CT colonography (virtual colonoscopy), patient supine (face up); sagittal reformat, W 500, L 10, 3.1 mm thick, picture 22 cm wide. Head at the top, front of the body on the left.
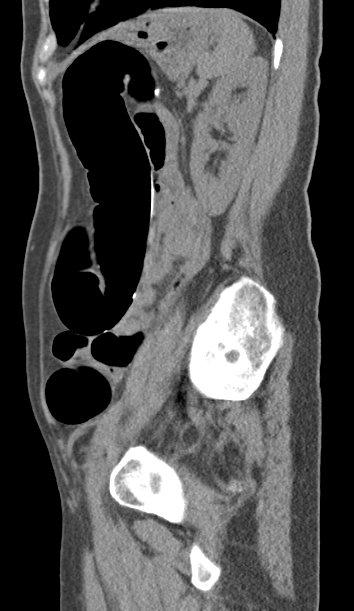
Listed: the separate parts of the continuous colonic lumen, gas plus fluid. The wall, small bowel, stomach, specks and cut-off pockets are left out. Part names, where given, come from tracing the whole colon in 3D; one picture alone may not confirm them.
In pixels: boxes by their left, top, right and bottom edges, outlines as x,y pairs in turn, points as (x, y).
The plane lies 6 cm left of the midline. 2 separate pieces of colon lumen.
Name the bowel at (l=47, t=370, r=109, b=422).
Sigmoid colon near the descending colon, 3.0 cm wide, gas only.
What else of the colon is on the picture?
Left colic (splenic) flexure running into the transverse colon, outline (105,41,134,50,146,64,143,85,147,93,140,96,132,91,133,75,125,71,116,94,143,148,154,194,130,302,108,328,80,333,62,319,53,293,66,241,74,233,84,238,82,249,87,263,64,274,93,275,103,298,107,297,108,285,98,249,95,216,101,202,91,191,88,174,92,170,83,163,69,132,64,112,64,79,78,58), 3.8 cm wide, a little fluid, tagged bright, near 220 HU, up to 4 mm deep, fluid at (l=149, t=170, r=154, b=212).